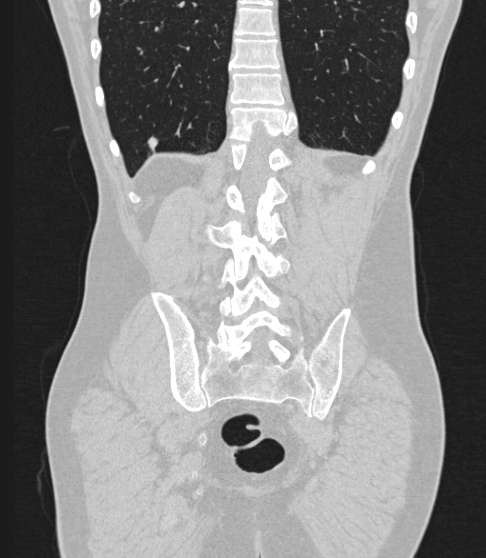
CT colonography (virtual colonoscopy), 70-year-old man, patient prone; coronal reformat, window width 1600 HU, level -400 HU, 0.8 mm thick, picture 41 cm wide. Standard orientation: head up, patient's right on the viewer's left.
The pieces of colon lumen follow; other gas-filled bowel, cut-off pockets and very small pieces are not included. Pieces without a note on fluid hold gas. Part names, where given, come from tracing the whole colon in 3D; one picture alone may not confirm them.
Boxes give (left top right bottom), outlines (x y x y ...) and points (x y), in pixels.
Colon lumen: 2 pieces.
| Part | Side | Place | Width |
| --- | --- | --- | --- |
| upper rectum or lowest sigmoid colon | near the midline | (222 415 259 445) | 2.0 cm |
| upper rectum or lowest sigmoid colon | near the midline | (235 439 283 471) | 2.3 cm |